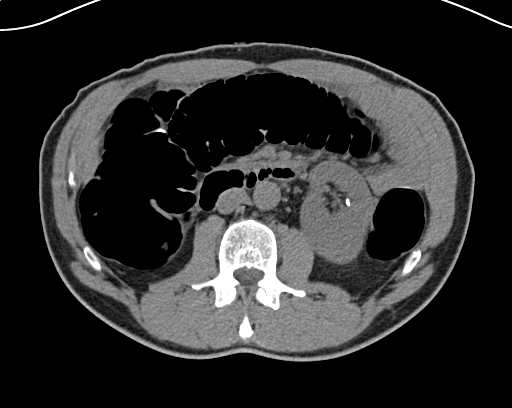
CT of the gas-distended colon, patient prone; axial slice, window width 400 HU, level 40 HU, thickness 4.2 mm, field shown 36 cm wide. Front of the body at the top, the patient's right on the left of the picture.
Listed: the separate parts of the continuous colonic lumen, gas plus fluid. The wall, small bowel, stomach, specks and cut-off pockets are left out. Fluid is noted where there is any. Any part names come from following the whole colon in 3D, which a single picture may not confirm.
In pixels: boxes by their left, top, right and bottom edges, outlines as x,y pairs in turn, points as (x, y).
Height: about 7 cm above the top of the iliac crests. The open lumen of the colon shows in 6 places.
1. Colon, on the patient's right: (l=81, t=133, r=194, b=266); 4.3 cm wide.
2. Colon, on the patient's right: outline (128,101,139,101,145,104,150,112,149,116,156,122,156,125,108,144,107,134,118,122,114,118,120,111,119,107); 2.2 cm wide.
3. Colon, across the midline: outline (276,74,295,83,302,79,310,93,314,86,326,100,336,101,349,121,344,150,327,146,331,127,323,144,314,146,307,143,310,130,303,141,301,133,296,142,270,141,269,128,259,126,261,140,250,139,252,148,245,153,231,152,221,137,222,155,205,139,204,151,217,159,202,169,174,140,171,134,181,133,170,123,177,111,189,117,180,105,187,98,194,102,198,90,218,81,226,86,240,76,246,82); 3.9 cm wide.
4. Colon, on the patient's left: (l=351, t=129, r=369, b=152); 1.2 cm wide.
5. Colon, on the patient's left: outline (373,235,394,254,389,257,381,257,373,253,370,249,370,241); 1.0 cm wide.
6. Colon, on the patient's left: (l=374, t=190, r=422, b=248); 3.3 cm wide.
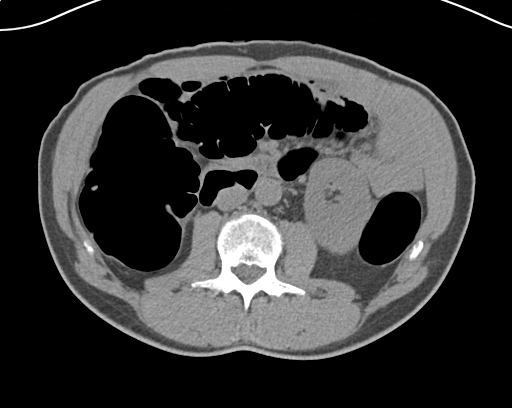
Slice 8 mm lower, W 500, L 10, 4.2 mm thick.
The open lumen of the colon shows in 4 places.
1. Colon, on the patient's right: (l=80, t=97, r=199, b=269); 5.5 cm wide.
2. Colon, across the midline: (l=180, t=75, r=317, b=157); 3.4 cm wide.
3. Colon, on the patient's left: (l=315, t=119, r=326, b=133); 0.7 cm wide.
4. Colon, on the patient's left: (l=361, t=194, r=419, b=263); 3.1 cm wide.
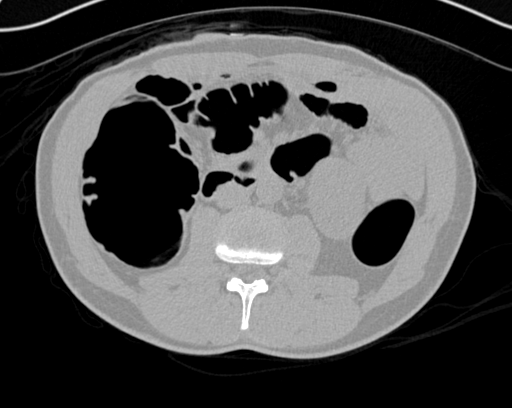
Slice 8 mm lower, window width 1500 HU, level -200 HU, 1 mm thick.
3 separate pieces of colon lumen.
1. Colon, on the patient's right: (l=83, t=101, r=198, b=266); 6.3 cm wide.
2. Colon, near the midline: outline (271,81,278,83,286,92,285,101,278,111,273,110,267,117,259,115,257,126,248,125,251,141,244,149,229,153,216,150,213,147,215,127,199,121,199,117,210,120,198,107,203,98,207,101,208,93,224,89,236,104,232,87,245,85,252,98,253,84,262,87,263,83,268,86); 2.5 cm wide.
3. Colon, on the patient's left: (l=353, t=200, r=413, b=265); 3.2 cm wide.